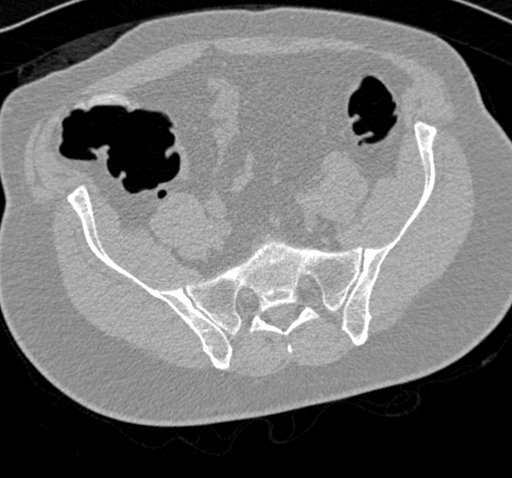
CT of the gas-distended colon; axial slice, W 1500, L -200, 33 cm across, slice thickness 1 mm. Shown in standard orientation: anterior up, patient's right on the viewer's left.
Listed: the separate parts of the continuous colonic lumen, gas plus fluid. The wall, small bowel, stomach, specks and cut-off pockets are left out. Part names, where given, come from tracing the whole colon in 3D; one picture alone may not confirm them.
Pixels: a box is [left, top, right, bottom], an outline [x, y, x, y, ...], a point [x, y].
Position: prone, as the fluid layers on the front side.
The slice lies about 5 cm below the top of the iliac crests. 2 separate pieces of colon lumen.
1. Cecum, on the patient's right: outline [103, 94, 126, 98, 127, 113, 155, 112, 170, 123, 167, 129, 173, 142, 163, 154, 165, 159, 174, 153, 178, 156, 178, 169, 170, 179, 131, 192, 123, 183, 126, 172, 122, 169, 114, 176, 108, 168, 107, 143, 89, 146, 87, 149, 95, 157, 90, 159, 68, 157, 61, 152, 63, 121, 77, 104]; 3.6 cm wide; 10% of it is fluid, tagged (230 HU), up to 11 mm deep, fluid at [75, 94, 128, 111].
2. Junction of the sigmoid and descending colon, on the patient's left: [349, 77, 395, 142]; 2.3 cm wide; gas-filled, no fluid.